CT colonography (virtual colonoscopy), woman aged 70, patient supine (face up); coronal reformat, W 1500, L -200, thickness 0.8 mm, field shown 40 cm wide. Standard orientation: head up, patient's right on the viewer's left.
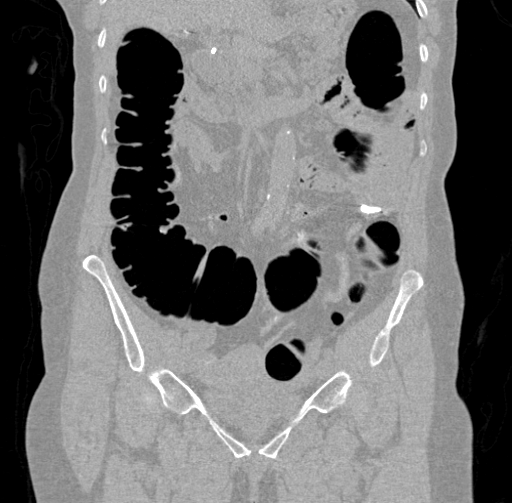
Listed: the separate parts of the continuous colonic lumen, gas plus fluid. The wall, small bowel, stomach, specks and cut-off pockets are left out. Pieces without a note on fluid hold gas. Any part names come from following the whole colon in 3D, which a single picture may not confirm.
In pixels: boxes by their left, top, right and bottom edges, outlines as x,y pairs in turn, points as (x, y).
8 separate pieces of colon lumen.
1. Loop of colon, on the patient's right: outline (142,28,167,40,182,66,176,70,181,88,168,106,173,114,164,121,170,142,160,154,168,156,165,168,173,177,156,188,172,194,165,204,175,204,178,212,158,231,166,235,182,226,183,238,204,248,191,279,197,287,216,247,249,260,256,279,253,299,231,324,194,319,189,305,183,316,162,314,145,295,133,293,137,285,123,274,132,264,120,267,113,256,113,229,126,232,133,224,117,223,130,215,116,218,111,211,112,200,131,197,112,193,116,173,143,169,117,160,120,145,143,144,116,137,121,112,139,115,121,106,123,97,134,95,118,84,117,54,131,41,125,36); 4.9 cm wide.
2. Loop of colon, near the midline: (l=265, t=249, r=319, b=310); 3.7 cm wide.
3. Loop of colon, near the midline: (l=266, t=344, r=300, b=379); 2.4 cm wide.
4. Loop of colon, on the patient's left: (l=332, t=312, r=342, b=324); 0.8 cm wide.
5. Loop of colon, on the patient's left: outline (345,130,348,130,359,144,364,146,366,150,362,152,362,157,358,157,355,154,346,156,344,155,346,152,345,151,337,150,338,149,334,143,335,138,338,134); 1.5 cm wide.
6. Loop of colon, on the patient's left: (l=346, t=11, r=404, b=110); 4.1 cm wide.
7. Loop of colon, on the patient's left: (l=350, t=287, r=362, b=301); 0.7 cm wide.
8. Loop of colon, on the patient's left: outline (379,221,385,221,393,225,398,235,398,246,393,252,397,256,397,259,392,263,386,263,383,261,387,257,384,250,366,232,369,226); 1.9 cm wide.